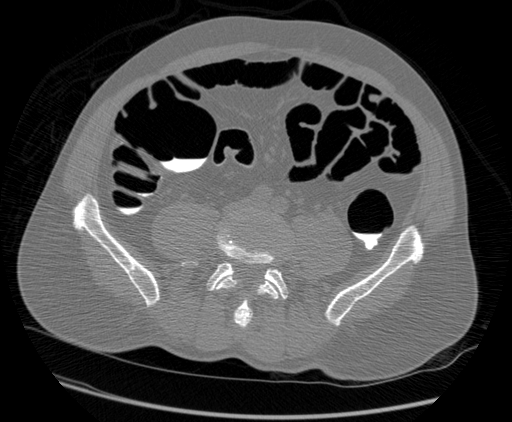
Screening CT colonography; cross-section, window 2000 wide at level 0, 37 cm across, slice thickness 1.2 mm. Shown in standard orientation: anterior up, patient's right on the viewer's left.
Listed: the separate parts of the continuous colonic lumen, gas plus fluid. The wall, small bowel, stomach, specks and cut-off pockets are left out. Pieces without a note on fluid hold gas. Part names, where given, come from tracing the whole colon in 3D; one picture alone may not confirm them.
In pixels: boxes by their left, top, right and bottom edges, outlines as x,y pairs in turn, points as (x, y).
The fluid lies against the back wall of the bowel, so the patient is supine (lying on the back).
Level: about 2 cm below the top of the iliac crests. The open lumen of the colon shows in 5 places.
1. Upper cecum or lowest ascending colon, on the patient's right: outline (121,146,124,146,134,152,136,156,140,158,146,165,148,170,128,163,121,159,115,159,113,155,114,151); 1.0 cm wide.
2. Upper cecum or lowest ascending colon, on the patient's right: outline (115,191,137,199,140,202,141,207,137,211,132,213,128,214,122,212,118,208,119,205,115,202,113,196); 1.3 cm wide; fluid fills about 35%, tagged (1050 HU), up to 7 mm deep, fluid at (l=118, t=205, r=141, b=214).
3. Upper cecum or lowest ascending colon, on the patient's right: outline (116,172,125,175,127,174,142,181,155,183,155,188,152,191,136,191,130,189,116,182,114,177); 0.9 cm wide.
4. Cecum, on the patient's right: outline (159,81,164,81,178,100,204,110,215,125,205,159,194,169,177,172,166,168,160,159,142,146,134,147,115,129,119,112,126,118,124,106,145,88,147,107,153,110,157,106,152,86); 4.7 cm wide; about 10% fluid, tagged bright, near 1220 HU, up to 12 mm deep, fluid at (l=161, t=156, r=205, b=172).
5. Junction of the sigmoid and descending colon, on the patient's left: (l=348, t=190, r=392, b=249); 2.8 cm wide; about 15% fluid, tagged bright, near 1240 HU, up to 14 mm deep, fluid at (l=354, t=231, r=381, b=249).
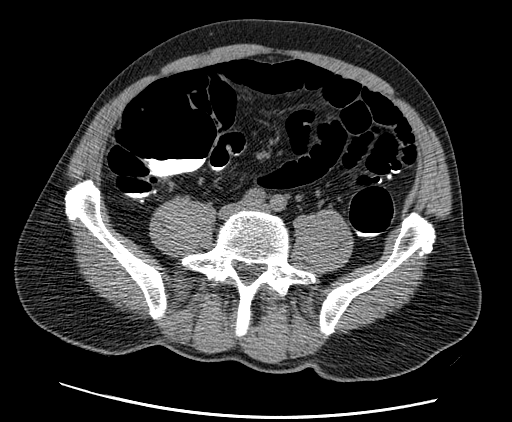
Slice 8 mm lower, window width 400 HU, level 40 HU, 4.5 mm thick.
Colon lumen: 5 pieces.
1. Upper cecum or lowest ascending colon, on the patient's right: outline (114,147,119,148,139,162,147,173,139,174,134,172,124,173,115,171,109,163,109,155); 1.5 cm wide.
2. Upper cecum or lowest ascending colon, on the patient's right: (l=120, t=179, r=148, b=191); 0.8 cm wide; gas-filled; some tagged residue lies along the wall.
3. Cecum, on the patient's right: outline (163,79,170,83,166,99,171,100,174,91,179,91,191,113,200,111,207,115,215,131,197,167,171,174,158,173,146,156,122,138,129,134,128,126,122,125,127,107,134,100,137,111,145,112,147,107,140,94); 4.6 cm wide; about 15% fluid, tagged bright, near 1190 HU, up to 14 mm deep, fluid at (l=147, t=156, r=203, b=174).
4. Junction of the sigmoid and descending colon, on the patient's left: (l=351, t=187, r=391, b=235); 2.8 cm wide; almost all gas.
5. Junction of the sigmoid and descending colon, on the patient's left: outline (387,137,394,142,393,148,395,152,391,156,395,161,399,163,400,166,395,169,393,168,393,164,390,161,384,159,382,161,387,165,388,169,385,172,378,173,368,167,368,160,375,156,375,154,373,153,374,151,378,149,378,145,381,141); 1.1 cm wide.
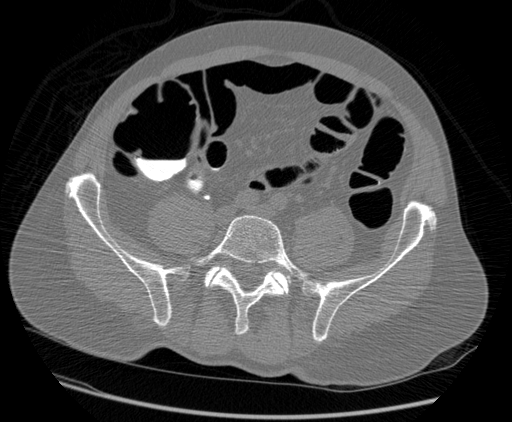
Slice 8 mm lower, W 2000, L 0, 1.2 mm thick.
Colon lumen: 5 pieces.
1. Upper cecum or lowest ascending colon, on the patient's right: outline (117,152,121,153,128,159,128,162,133,167,132,168,135,172,134,174,127,175,116,168,113,159); 1.0 cm wide.
2. Cecum, on the patient's right: outline (167,81,177,83,186,91,190,97,187,103,195,106,195,115,184,154,185,165,167,179,153,180,136,162,142,157,142,149,124,150,114,140,114,132,120,123,139,112,132,103,152,85,156,85,156,101,161,103); 4.0 cm wide; about 15% fluid, tagged (1160 HU), up to 18 mm deep, fluid at (l=136, t=156, r=185, b=180).
3. Junction of the sigmoid and descending colon, on the patient's left: (l=349, t=188, r=391, b=227); 2.4 cm wide.
4. Junction of the sigmoid and descending colon, on the patient's left: (l=350, t=172, r=376, b=187); 1.0 cm wide.
5. Sigmoid colon near the descending colon, on the patient's left: (l=359, t=118, r=403, b=178); 2.5 cm wide.